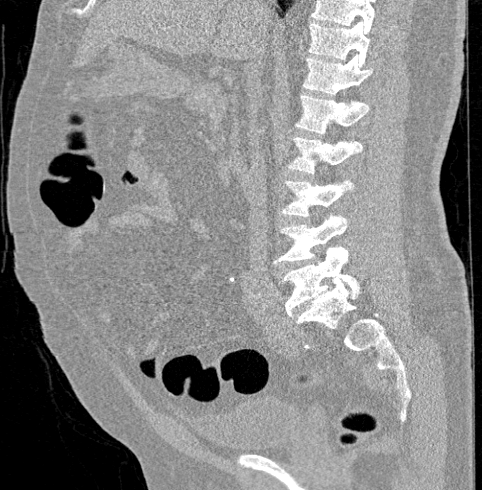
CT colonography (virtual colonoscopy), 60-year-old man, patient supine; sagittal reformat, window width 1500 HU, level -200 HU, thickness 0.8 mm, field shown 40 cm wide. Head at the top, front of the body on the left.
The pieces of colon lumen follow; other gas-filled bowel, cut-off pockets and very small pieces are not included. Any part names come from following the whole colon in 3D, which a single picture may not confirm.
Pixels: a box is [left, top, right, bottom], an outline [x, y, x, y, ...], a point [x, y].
The plane lies 2 cm right of the midline. The open lumen of the colon shows in 5 places.
Transverse colon at [40, 153, 102, 226]: 3.4 cm wide, gas only. Transverse colon at [69, 132, 84, 149]: 0.8 cm wide, filled with gas. Sigmoid colon at [162, 355, 218, 401]: 2.3 cm wide, no fluid. Sigmoid colon near the rectum at [221, 349, 268, 393]: 3.0 cm wide, gas only. Rectum at [343, 414, 374, 431]: 1.4 cm wide, gas-filled, no fluid.